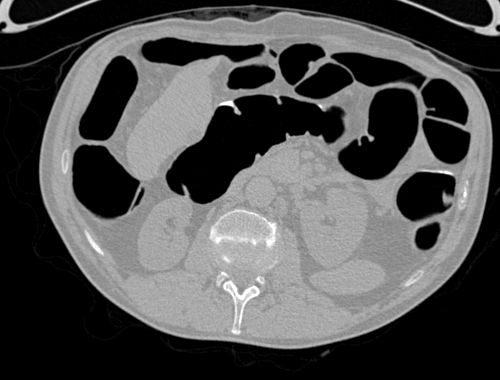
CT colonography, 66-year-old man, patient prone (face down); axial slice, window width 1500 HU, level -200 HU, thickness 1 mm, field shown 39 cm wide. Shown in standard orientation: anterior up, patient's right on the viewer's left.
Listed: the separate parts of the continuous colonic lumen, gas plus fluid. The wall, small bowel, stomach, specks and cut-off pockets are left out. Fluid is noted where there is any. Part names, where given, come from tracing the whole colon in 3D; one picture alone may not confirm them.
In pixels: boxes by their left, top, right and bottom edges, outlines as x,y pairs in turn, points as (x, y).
Height: about 8 cm above the top of the iliac crests. 6 separate pieces of colon lumen.
1. Colon, on the patient's right: (l=73, t=145, r=138, b=217); 4.2 cm wide.
2. Colon, on the patient's right: outline (119,56,133,66,137,78,135,87,112,133,105,139,85,138,79,129,81,118,107,66); 2.7 cm wide.
3. Colon, on the patient's right: outline (164,38,220,46,260,44,263,48,256,55,236,61,223,53,197,58,182,65,152,61,146,58,142,52,143,45); 2.0 cm wide.
4. Colon, across the midline: outline (255,95,271,96,278,105,283,103,281,96,288,97,314,104,322,112,339,108,342,132,328,142,321,133,315,135,307,129,302,134,290,135,286,131,284,140,272,144,263,154,257,152,251,164,240,169,225,191,210,201,193,200,183,183,183,194,173,190,167,181,168,171,187,148,204,137,216,110,228,106,239,116,242,112,234,101); 4.2 cm wide; gas-filled; some tagged residue lies along the wall.
5. Colon, on the patient's left: (l=397, t=171, r=454, b=219); 3.2 cm wide; gas, with bright residue at its wall.
6. Colon, on the patient's left: (l=416, t=223, r=439, b=248); 1.5 cm wide.